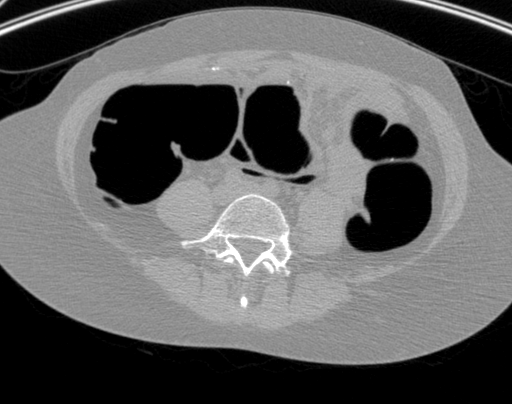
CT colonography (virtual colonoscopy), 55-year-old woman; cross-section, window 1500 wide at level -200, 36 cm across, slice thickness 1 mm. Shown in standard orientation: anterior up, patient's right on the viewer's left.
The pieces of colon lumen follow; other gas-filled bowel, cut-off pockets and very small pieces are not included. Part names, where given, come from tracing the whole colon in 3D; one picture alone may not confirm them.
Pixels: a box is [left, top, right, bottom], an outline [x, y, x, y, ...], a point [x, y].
The fluid lies against the front wall of the bowel, so the patient is prone (face down).
The slice lies at the iliac crests. The open lumen of the colon shows in 4 places.
1. Colonic loop, on the patient's right: [91, 66, 237, 203]; 5.6 cm wide; about 10% fluid, untagged (0 HU), up to 16 mm deep, fluid at [137, 66, 237, 88].
2. Colonic loop, near the midline: [244, 70, 307, 172]; 3.8 cm wide; about 10% fluid, not tagged, about 20 HU, up to 12 mm deep, fluid at [260, 70, 289, 86].
3. Colonic loop, on the patient's left: [347, 163, 430, 250]; 4.6 cm wide; gas only.
4. Colonic loop, on the patient's left: [352, 111, 417, 159]; 2.1 cm wide; gas-filled, no fluid.